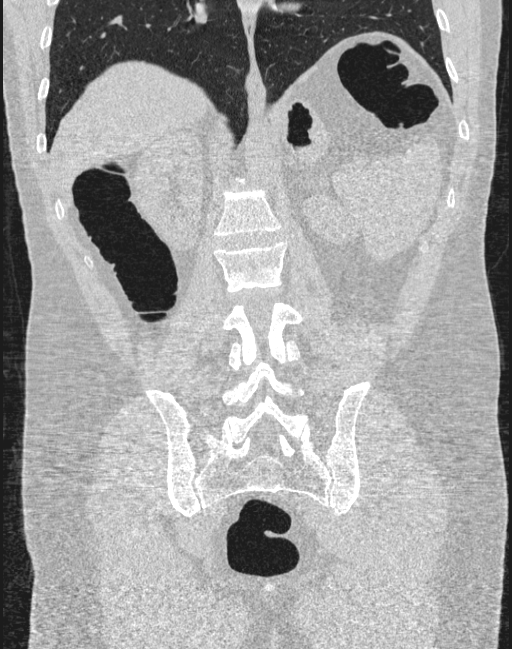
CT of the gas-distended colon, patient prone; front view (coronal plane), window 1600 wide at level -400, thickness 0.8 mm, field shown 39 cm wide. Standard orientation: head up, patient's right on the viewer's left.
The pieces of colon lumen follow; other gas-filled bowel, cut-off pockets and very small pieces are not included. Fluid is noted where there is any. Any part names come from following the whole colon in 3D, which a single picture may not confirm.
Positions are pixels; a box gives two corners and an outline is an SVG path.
5 separate pieces of colon lumen.
1. Loop of colon, on the patient's right: outline M94 169L124 178L129 190L126 200L168 249L176 276L171 307L136 310L114 270L116 264L105 259L88 235L75 204L73 185L78 176Z; 4.3 cm wide.
2. Loop of colon, on the patient's right: x1=105 y1=165 x2=123 y2=172; 0.4 cm wide.
3. Loop of colon, on the patient's right: x1=141 y1=313 x2=165 y2=320; 0.6 cm wide.
4. Rectum, near the midline: x1=227 y1=500 x2=298 y2=575; 3.3 cm wide.
5. Loop of colon, on the patient's left: outline M384 41L399 51L383 47L388 54L398 57L385 66L387 69L401 64L407 71L406 78L400 82L403 88L426 85L437 100L424 121L407 128L402 121L395 128L385 125L354 98L338 73L339 60L350 48L360 43L374 46Z; 3.6 cm wide.